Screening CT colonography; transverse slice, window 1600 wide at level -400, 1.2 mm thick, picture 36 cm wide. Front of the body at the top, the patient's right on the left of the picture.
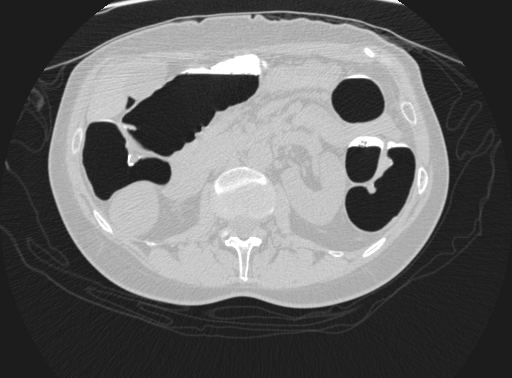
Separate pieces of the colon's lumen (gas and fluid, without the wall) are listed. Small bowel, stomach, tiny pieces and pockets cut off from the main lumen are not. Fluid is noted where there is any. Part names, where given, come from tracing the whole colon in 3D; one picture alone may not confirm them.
In pixels: boxes by their left, top, right and bottom edges, outlines as x,y pairs in turn, points as (x, y).
Patient prone (lying on the front): fluid settles along the anterior wall.
Height: about 10 cm above the top of the iliac crests. 4 separate pieces of colon lumen.
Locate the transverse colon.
Transverse colon running into the right colic (hepatic) flexure, on the patient's right, outline (237,56,259,70,254,92,240,102,216,109,207,124,201,125,179,149,168,155,160,154,144,147,129,131,137,127,123,121,125,115,181,71,210,68), 4.0 cm wide, fluid fills about 15%, contrast-tagged, about 690 HU, up to 14 mm deep, fluid at (l=180, t=56, r=259, b=75); on the patient's left, (l=332, t=74, r=383, b=121), 3.2 cm wide, fluid fills about 5%, tagged bright, near 480 HU, up to 4 mm deep, fluid at (l=349, t=74, r=368, b=79).
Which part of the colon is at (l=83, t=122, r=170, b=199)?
Right colic (hepatic) flexure running into the ascending colon, 3.1 cm wide, gas-filled; some tagged residue lies along the wall.
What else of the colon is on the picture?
Descending colon, on the patient's left, (l=346, t=136, r=414, b=230), 2.6 cm wide, about 10% fluid, tagged (700 HU), up to 11 mm deep, fluid at (l=349, t=136, r=408, b=150).